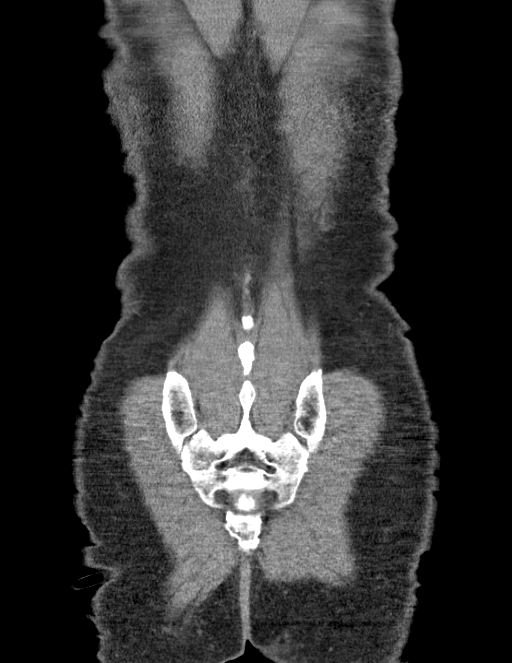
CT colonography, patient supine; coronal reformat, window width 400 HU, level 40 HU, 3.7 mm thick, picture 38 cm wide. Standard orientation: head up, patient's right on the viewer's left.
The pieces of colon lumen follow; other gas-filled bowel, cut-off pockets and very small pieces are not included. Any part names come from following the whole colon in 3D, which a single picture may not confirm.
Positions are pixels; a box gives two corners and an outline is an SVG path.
One piece of colon lumen.
Rectum, near the midline, at x1=238 y1=496 x2=254 y2=508: 0.7 cm wide, fluid-filled, almost no gas, tagged (350 HU).